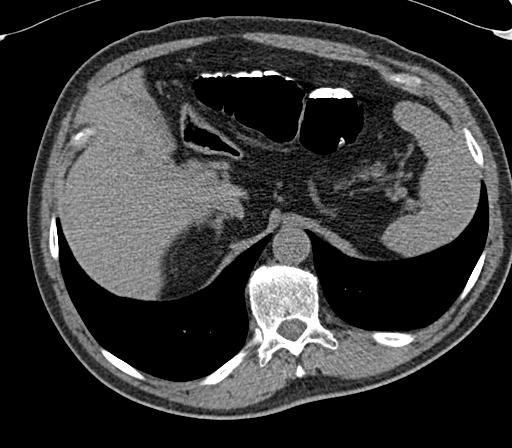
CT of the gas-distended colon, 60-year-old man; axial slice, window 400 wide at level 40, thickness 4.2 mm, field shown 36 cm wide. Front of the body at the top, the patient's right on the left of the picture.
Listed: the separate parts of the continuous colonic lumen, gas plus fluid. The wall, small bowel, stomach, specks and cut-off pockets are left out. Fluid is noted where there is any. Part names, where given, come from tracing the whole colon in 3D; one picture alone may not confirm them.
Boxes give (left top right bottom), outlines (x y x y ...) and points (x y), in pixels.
Position: prone (lying on the front), as the fluid layers on the front side.
Level: about 17 cm above the iliac crests. 2 separate pieces of colon lumen.
Loop of colon, near the midline, at outline (254 72 275 72 303 93 291 138 272 138 239 120 236 107 226 111 222 97 217 107 198 95 197 83 200 78 205 79 204 75 221 74 225 80 228 76 232 79 233 75): 4.0 cm wide, about 5% fluid, tagged (670 HU), up to 5 mm deep, fluid at (233 72 277 78) and (208 74 222 79). Loop of colon, on the patient's left, at (301 89 360 151): 3.3 cm wide, 15% of it is fluid, contrast-tagged, about 1070 HU, up to 9 mm deep, fluid at (310 89 351 100).
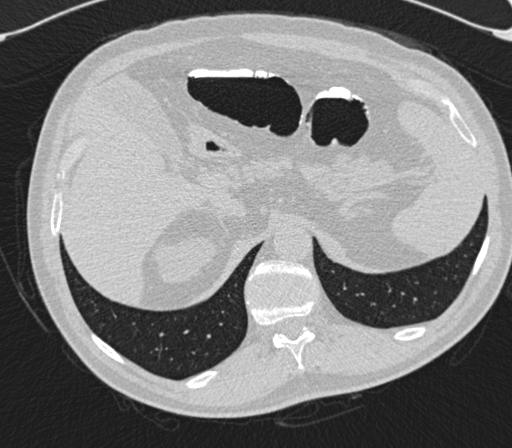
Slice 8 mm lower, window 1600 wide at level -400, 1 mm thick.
2 separate pieces of colon lumen.
Loop of colon, near the midline, at (188 69 301 135): 3.8 cm wide, 10% of it is fluid, contrast-tagged, about 810 HU, up to 7 mm deep, fluid at (190 69 275 78). Loop of colon, on the patient's left, at (312 87 367 145): 3.4 cm wide, 15% of it is fluid, contrast-tagged, about 1010 HU, up to 11 mm deep, fluid at (317 87 359 101).
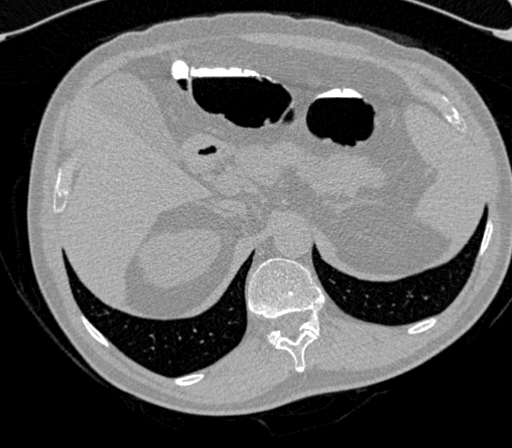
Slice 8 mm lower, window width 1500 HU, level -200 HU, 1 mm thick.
The open lumen of the colon shows in 2 places.
Loop of colon, on the patient's right, at outline (176 61 182 61 189 69 237 68 255 72 261 76 259 82 265 79 279 84 290 100 273 122 266 117 256 127 236 124 224 113 205 110 197 102 192 77 185 79 186 89 182 87 175 77): 3.5 cm wide, about 20% fluid, tagged (880 HU), fluid at (175 61 261 80). Loop of colon, on the patient's left, at (307 89 373 145): 3.5 cm wide, about 10% fluid, tagged bright, near 1000 HU, up to 8 mm deep, fluid at (317 89 360 99).